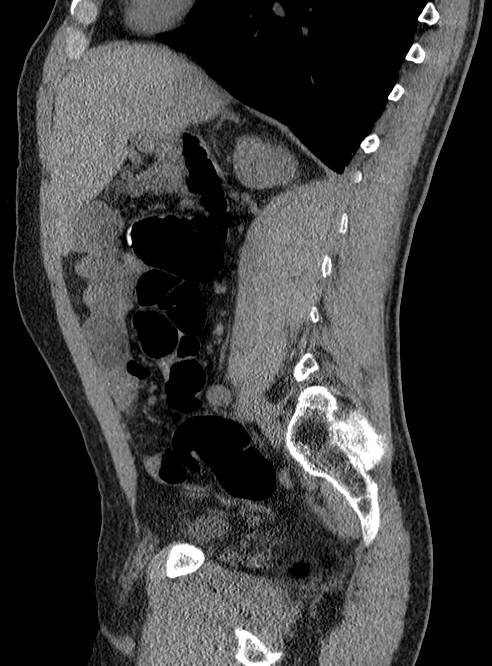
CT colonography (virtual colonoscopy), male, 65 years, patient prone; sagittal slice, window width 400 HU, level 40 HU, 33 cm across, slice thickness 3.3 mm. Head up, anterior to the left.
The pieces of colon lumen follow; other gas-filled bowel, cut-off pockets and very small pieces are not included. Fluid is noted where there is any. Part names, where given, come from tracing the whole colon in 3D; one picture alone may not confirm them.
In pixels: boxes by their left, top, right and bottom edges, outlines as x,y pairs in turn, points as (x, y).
The plane lies 4 cm right of the midline. The open lumen of the colon shows in 2 places.
Transverse colon at (l=127, t=219, r=221, b=280): 3.2 cm wide, a little fluid, tagged (310 HU), up to 5 mm deep, fluid at (l=127, t=235, r=133, b=245). Sigmoid colon at outline (195,418,228,420,243,430,248,441,239,452,244,454,253,449,272,470,273,484,267,494,253,498,232,493,195,447,188,450,187,457,192,460,192,464,189,463,175,445,176,436,188,420): 2.9 cm wide.